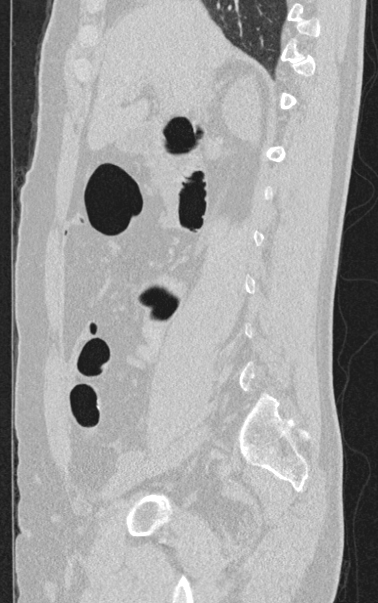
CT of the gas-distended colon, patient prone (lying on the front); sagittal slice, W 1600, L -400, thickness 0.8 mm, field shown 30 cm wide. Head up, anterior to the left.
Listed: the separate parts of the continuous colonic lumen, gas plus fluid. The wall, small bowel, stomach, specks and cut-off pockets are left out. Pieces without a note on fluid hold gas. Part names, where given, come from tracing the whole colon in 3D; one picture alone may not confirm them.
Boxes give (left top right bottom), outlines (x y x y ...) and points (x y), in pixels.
The plane lies 4 cm right of the midline. 5 separate pieces of colon lumen.
Sigmoid colon at (70 384 98 426): 2.0 cm wide. Sigmoid colon at (78 338 109 375): 2.0 cm wide. Transverse colon at (85 164 142 234): 4.2 cm wide. Cecum at outline (155 288 163 290 177 301 175 309 166 318 160 318 155 316 152 312 153 307 144 303 141 300 141 296 144 293 148 290): 1.7 cm wide. Transverse colon near the right colic (hepatic) flexure at (164 118 197 153): 2.1 cm wide.